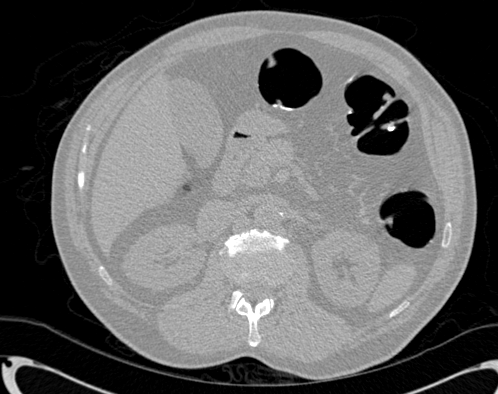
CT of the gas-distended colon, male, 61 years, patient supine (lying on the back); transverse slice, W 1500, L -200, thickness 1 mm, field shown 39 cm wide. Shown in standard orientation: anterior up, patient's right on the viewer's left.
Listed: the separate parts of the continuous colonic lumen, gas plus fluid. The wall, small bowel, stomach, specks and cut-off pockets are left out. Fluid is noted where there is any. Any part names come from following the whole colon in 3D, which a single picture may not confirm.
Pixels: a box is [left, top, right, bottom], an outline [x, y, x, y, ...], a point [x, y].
The slice lies about 9 cm above the iliac crests. 3 separate pieces of colon lumen.
| Part | Side | Place | Width | Content |
| --- | --- | --- | --- | --- |
| transverse colon | on the patient's left | [259, 49, 321, 111] | 3.7 cm | 5% of it is fluid, tagged bright, near 350 HU, fluid at [271, 103, 294, 111] |
| transverse colon | on the patient's left | outline [363, 76, 371, 76, 383, 82, 394, 93, 393, 96, 388, 91, 383, 93, 381, 99, 385, 101, 373, 112, 373, 121, 398, 100, 407, 107, 406, 115, 379, 124, 381, 130, 391, 132, 398, 124, 406, 122, 407, 136, 393, 153, 367, 153, 359, 149, 358, 140, 371, 131, 374, 124, 370, 123, 357, 134, 351, 133, 355, 127, 349, 123, 347, 116, 354, 110, 346, 101, 345, 91, 351, 83] | 2.7 cm | gas, with bright residue at its wall |
| descending colon | on the patient's left | [380, 191, 434, 247] | 3.2 cm | gas |
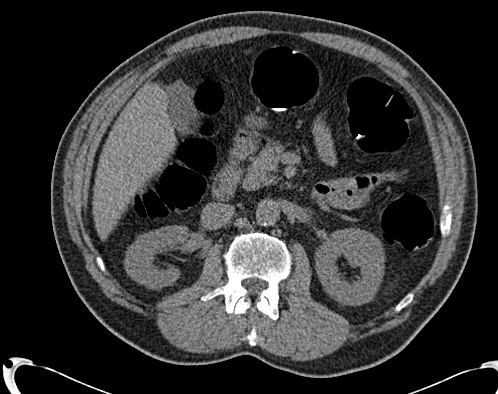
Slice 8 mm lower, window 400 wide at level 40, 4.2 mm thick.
The open lumen of the colon shows in 7 places.
| Part | Side | Place | Width | Content |
| --- | --- | --- | --- | --- |
| hepatic flexure | on the patient's right | [145, 197, 165, 214] | 0.5 cm | gas |
| hepatic flexure | on the patient's right | [162, 166, 204, 206] | 2.4 cm | gas |
| transverse colon near the hepatic flexure | on the patient's right | [179, 141, 213, 171] | 2.0 cm | gas |
| transverse colon | on the patient's right | [199, 85, 220, 109] | 1.6 cm | gas |
| transverse colon | near the midline | [253, 48, 317, 111] | 3.8 cm | a little fluid, tagged (710 HU), up to 4 mm deep, fluid at [272, 107, 286, 111] |
| transverse colon | on the patient's left | [349, 79, 411, 149] | 2.8 cm | gas |
| descending colon | on the patient's left | [384, 198, 431, 247] | 3.3 cm | gas |
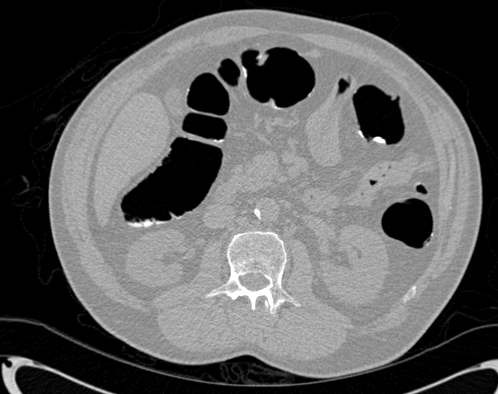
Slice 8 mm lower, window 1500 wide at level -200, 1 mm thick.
The open lumen of the colon shows in 7 places.
| Part | Side | Place | Width | Content |
| --- | --- | --- | --- | --- |
| transverse colon running into the hepatic flexure | on the patient's right | outline [177, 138, 220, 150, 220, 164, 207, 192, 197, 205, 181, 214, 169, 210, 170, 218, 163, 223, 129, 225, 121, 205, 124, 197, 163, 165] | 4.1 cm | fluid fills about 5%, tagged (350 HU), up to 8 mm deep, fluid at [128, 217, 164, 226] |
| transverse colon | on the patient's right | [183, 113, 226, 138] | 1.6 cm | gas |
| transverse colon | on the patient's right | [187, 73, 228, 114] | 2.7 cm | gas |
| transverse colon | near the midline | outline [226, 59, 231, 60, 239, 71, 239, 74, 236, 78, 236, 84, 233, 85, 228, 83, 221, 76, 218, 70, 222, 66, 222, 61] | 1.4 cm | gas |
| transverse colon | near the midline | [242, 48, 314, 106] | 3.9 cm | gas, with bright residue at its wall |
| transverse colon | on the patient's left | [353, 85, 403, 143] | 3.1 cm | gas, with bright residue at its wall |
| descending colon | on the patient's left | [382, 199, 432, 247] | 3.2 cm | gas |